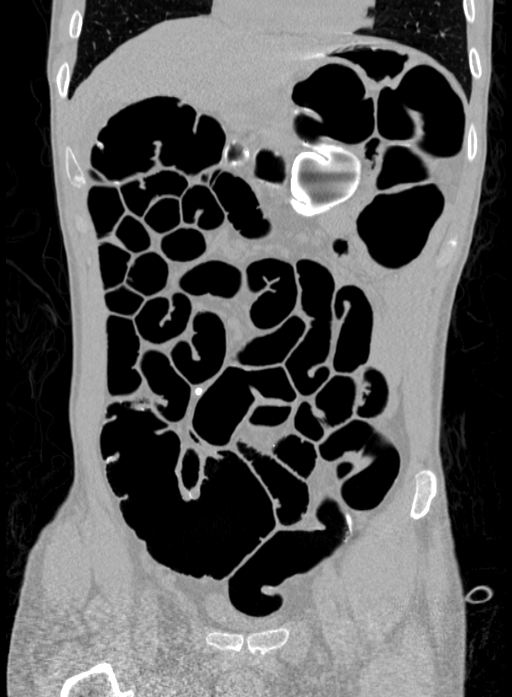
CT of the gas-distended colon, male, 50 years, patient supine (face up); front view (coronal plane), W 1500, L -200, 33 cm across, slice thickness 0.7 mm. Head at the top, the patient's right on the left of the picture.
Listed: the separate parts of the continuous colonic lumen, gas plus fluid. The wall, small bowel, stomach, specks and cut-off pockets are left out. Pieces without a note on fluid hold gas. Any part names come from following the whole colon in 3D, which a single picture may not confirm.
Positions are pixels; a box gives two corners and an outline is an SVG path.
The open lumen of the colon shows in 12 places.
| Part | Side | Place | Width | Content |
| --- | --- | --- | --- | --- |
| stretch from the transverse colon to the ascending colon | on the patient's right | x1=91 y1=97 x2=224 y2=178 | 3.2 cm | gas, with bright residue at its wall |
| cecum near the ascending colon | on the patient's right | outline M126 402L133 411H149L166 424L154 429V434L172 431L177 436L179 450L173 472L184 502L200 497L203 481L209 478L205 474L208 457L218 462L225 458L219 451L232 452L245 463L267 495L273 528L259 536L258 544L225 576L214 578L204 573L195 577L159 562L149 552L147 542L127 523L121 502L129 495L116 494L107 476V465L116 462L120 452L117 450L104 459L101 449L104 425L117 418L116 413L107 417L108 408Z | 5.0 cm | gas |
| sigmoid colon | near the midline | outline M227 368L244 371L281 368L295 396L290 401L264 396L249 384L253 400L227 442L213 444L197 432L193 418L197 403Z | 2.9 cm | gas |
| sigmoid colon | near the midline | outline M327 500L335 503L343 520L348 522L343 527V539L306 571L291 574L274 585L260 586L261 594L280 597L277 609L265 615H250L237 609L230 599L229 580L277 532L323 531L326 525L317 514Z | 2.8 cm | gas, with bright residue at its wall |
| sigmoid colon | near the midline | x1=250 y1=407 x2=290 y2=424 | 1.1 cm | gas |
| transverse colon | near the midline | x1=256 y1=151 x2=283 y2=181 | 1.5 cm | gas |
| transverse colon | on the patient's left | x1=291 y1=64 x2=373 y2=215 | 3.8 cm | about 40% fluid, tagged bright, near 400 HU, fluid at x1=291 y1=149 x2=359 y2=214 |
| sigmoid colon near the descending colon | on the patient's left | outline M353 420L366 423L381 445L393 447L399 461L397 474L383 497L374 507L367 509L351 507L343 497L342 488L348 479L370 466L376 456L364 453V444L357 450H344L330 460L323 458L320 451V445Z | 2.4 cm | gas |
| sigmoid-descending junction | on the patient's left | x1=338 y1=463 x2=351 y2=477 | 0.7 cm | gas |
| descending colon | on the patient's left | x1=357 y1=184 x2=443 y2=267 | 4.3 cm | gas |
| descending colon near the splenic flexure | on the patient's left | x1=377 y1=146 x2=426 y2=188 | 2.2 cm | gas |
| splenic flexure | on the patient's left | x1=378 y1=65 x2=464 y2=156 | 2.9 cm | gas |